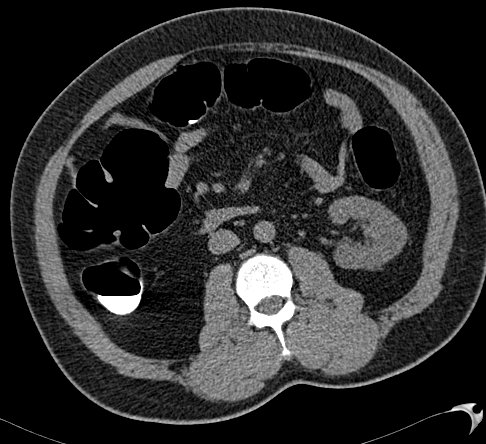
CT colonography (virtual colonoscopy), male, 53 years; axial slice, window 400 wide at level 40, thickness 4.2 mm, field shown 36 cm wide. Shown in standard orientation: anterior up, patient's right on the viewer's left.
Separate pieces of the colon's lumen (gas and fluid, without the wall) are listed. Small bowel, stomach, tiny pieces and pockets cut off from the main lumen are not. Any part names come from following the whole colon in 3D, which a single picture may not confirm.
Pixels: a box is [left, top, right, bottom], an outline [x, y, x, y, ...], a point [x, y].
The fluid lies against the posterior wall of the bowel, so the patient is supine (face up).
Height: about 7 cm above the top of the iliac crests. The open lumen of the colon shows in 5 places.
1. Cecum, on the patient's right: outline [129, 130, 153, 133, 166, 146, 162, 185, 178, 196, 175, 216, 154, 232, 141, 222, 140, 228, 147, 238, 135, 247, 123, 244, 123, 232, 118, 227, 109, 233, 111, 239, 87, 245, 70, 244, 63, 237, 62, 226, 87, 235, 95, 232, 92, 227, 75, 226, 64, 220, 70, 193, 74, 190, 90, 207, 100, 208, 78, 187, 80, 171, 95, 161, 105, 183, 112, 185, 114, 176, 102, 158, 112, 141]; 4.2 cm wide; no fluid.
2. Ascending colon near the cecum, on the patient's right: outline [103, 265, 138, 284, 137, 293, 139, 298, 135, 307, 129, 312, 122, 314, 113, 312, 102, 302, 97, 289, 99, 279, 97, 273, 91, 287, 86, 286, 84, 272, 89, 268, 98, 269]; 2.7 cm wide; about 40% fluid, tagged bright, near 910 HU, up to 16 mm deep, fluid at [99, 293, 139, 314].
3. Transverse colon, on the patient's right: [155, 63, 219, 125]; 3.3 cm wide; gas-filled, no fluid.
4. Transverse colon, across the midline: [225, 60, 308, 110]; 3.3 cm wide; gas only.
5. Descending colon, on the patient's left: [354, 128, 397, 187]; 2.7 cm wide; filled with gas.